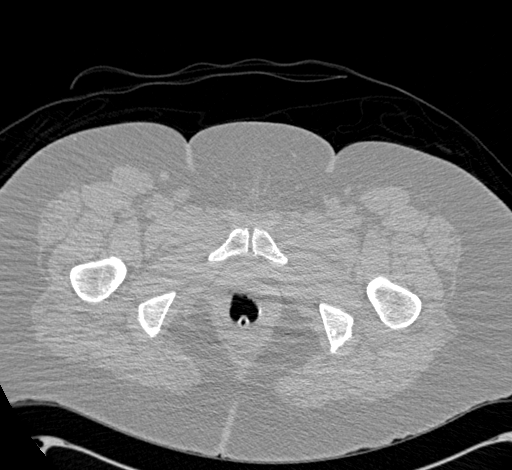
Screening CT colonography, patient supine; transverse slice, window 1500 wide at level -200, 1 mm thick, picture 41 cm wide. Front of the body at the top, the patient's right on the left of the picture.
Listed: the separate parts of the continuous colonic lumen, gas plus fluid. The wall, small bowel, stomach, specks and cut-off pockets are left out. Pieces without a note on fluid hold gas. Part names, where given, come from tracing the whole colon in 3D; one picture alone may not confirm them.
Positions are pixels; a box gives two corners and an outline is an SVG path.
The slice lies about 18 cm below the iliac crests. One piece of colon lumen.
1. Rectum, near the midline: outline M235 295L242 299L244 296L246 297V300H251L257 310L256 316L253 320L251 321L248 316L243 313L240 314L236 320L231 316L230 310L233 304L232 302L236 300L233 299Z; 1.3 cm wide; gas-filled; some tagged residue lies along the wall.